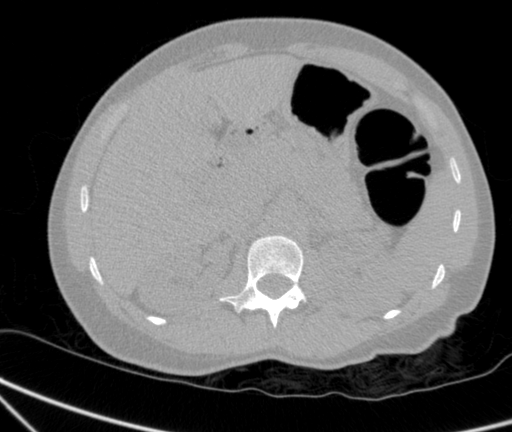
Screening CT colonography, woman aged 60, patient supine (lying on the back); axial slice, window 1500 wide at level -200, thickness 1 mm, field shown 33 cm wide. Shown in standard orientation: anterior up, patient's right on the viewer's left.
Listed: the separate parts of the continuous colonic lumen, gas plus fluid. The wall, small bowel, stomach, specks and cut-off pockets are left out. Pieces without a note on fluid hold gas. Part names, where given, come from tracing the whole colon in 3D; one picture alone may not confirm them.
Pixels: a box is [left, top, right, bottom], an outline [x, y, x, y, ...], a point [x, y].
Height: about 10 cm above the top of the iliac crests. The open lumen of the colon shows in 2 places.
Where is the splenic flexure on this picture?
On the patient's left, [356, 110, 426, 164], 3.2 cm wide; on the patient's left, outline [426, 154, 428, 158, 425, 162, 429, 167, 427, 174, 414, 170, 405, 172, 407, 179, 423, 181, 423, 194, 417, 210, 401, 224, 383, 219, 372, 205, 366, 176, 370, 172, 396, 167], 3.0 cm wide.